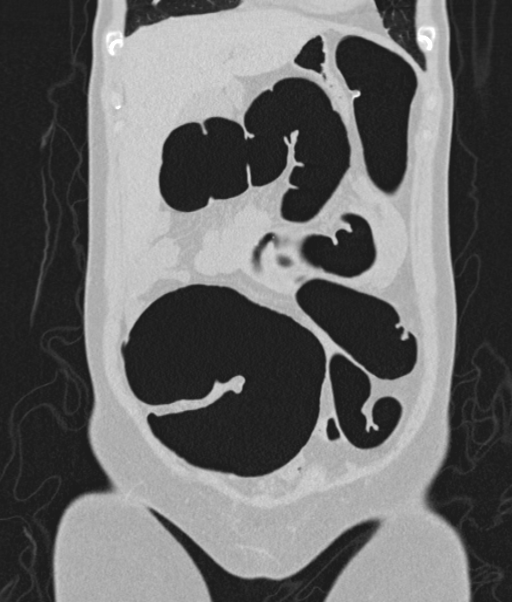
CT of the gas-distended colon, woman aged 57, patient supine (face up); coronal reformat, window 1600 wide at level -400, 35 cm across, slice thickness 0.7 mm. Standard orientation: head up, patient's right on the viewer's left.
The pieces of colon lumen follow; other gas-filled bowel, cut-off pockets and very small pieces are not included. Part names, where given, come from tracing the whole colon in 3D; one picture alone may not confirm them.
In pixels: boxes by their left, top, right and bottom edges, outlines as x,y pairs in turn, points as (x, y).
6 separate pieces of colon lumen.
1. Stretch from the ascending colon to the cecum, across the midline: (l=122, t=285, r=325, b=476); 6.7 cm wide; gas-filled, no fluid.
2. Transverse colon running into the hepatic flexure, across the midline: outline (285,78,303,78,316,84,346,132,348,166,316,213,306,220,287,219,282,213,285,194,299,188,290,182,291,173,295,166,304,166,295,158,298,129,290,132,289,141,285,135,282,137,287,148,286,162,271,181,252,184,247,163,247,186,237,195,209,196,205,205,189,211,168,204,161,192,160,172,164,144,171,132,179,126,197,123,201,133,207,135,205,122,219,117,238,124,245,140,251,139,255,135,246,128,246,112,257,97,272,91); 4.5 cm wide; gas-filled, no fluid.
3. Transverse colon, on the patient's left: outline (311,280,335,283,392,307,398,317,394,327,402,328,399,339,405,341,409,334,414,337,412,368,397,377,379,377,357,361,300,306,298,290); 4.1 cm wide; gas-filled, no fluid.
4. Sigmoid colon, on the patient's left: outline (347,214,366,221,374,248,371,264,365,270,349,277,312,264,302,252,305,240,312,235,327,237,336,246,338,231,353,231,351,224,344,218); 2.6 cm wide; gas-filled, no fluid.
5. Sigmoid colon, on the patient's left: outline (335,355,346,358,368,379,369,394,360,408,365,418,366,432,370,431,371,426,374,431,379,430,373,419,374,405,379,399,390,397,400,406,399,417,392,430,376,445,368,448,355,445,340,425,330,374,330,363); 2.5 cm wide; gas-filled, no fluid.
6. Left colic (splenic) flexure running into the transverse colon, on the patient's left: outline (348,36,361,37,401,57,415,76,406,124,405,168,391,191,381,189,369,175,354,108,354,100,361,91,348,86,337,65,337,48); 3.8 cm wide; gas-filled, no fluid.